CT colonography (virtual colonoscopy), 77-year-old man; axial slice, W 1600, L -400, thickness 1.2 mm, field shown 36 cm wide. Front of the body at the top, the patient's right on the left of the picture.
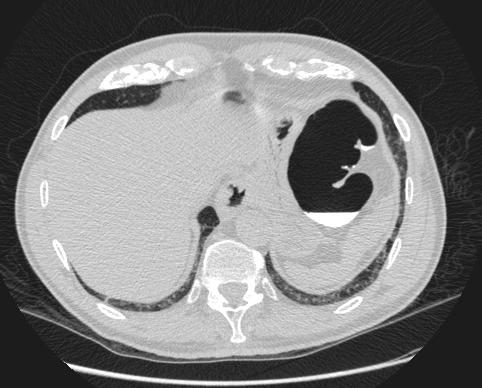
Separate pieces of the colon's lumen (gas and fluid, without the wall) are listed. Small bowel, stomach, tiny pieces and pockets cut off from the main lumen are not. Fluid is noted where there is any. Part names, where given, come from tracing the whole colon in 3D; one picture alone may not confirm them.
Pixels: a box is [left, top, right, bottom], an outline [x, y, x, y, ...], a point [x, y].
Position: supine, as the fluid layers on the back side.
Level: about 16 cm above the iliac crests. One piece of colon lumen.
Splenic flexure running into the transverse colon, on the patient's left, at [288, 100, 376, 227]: 4.0 cm wide, fluid fills about 10%, tagged (1070 HU), up to 13 mm deep, fluid at [361, 144, 372, 149] and [305, 211, 357, 227].